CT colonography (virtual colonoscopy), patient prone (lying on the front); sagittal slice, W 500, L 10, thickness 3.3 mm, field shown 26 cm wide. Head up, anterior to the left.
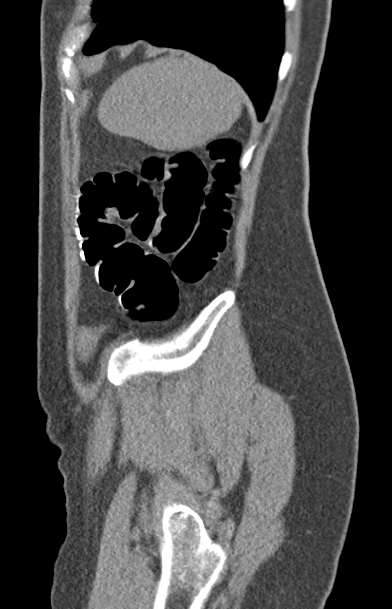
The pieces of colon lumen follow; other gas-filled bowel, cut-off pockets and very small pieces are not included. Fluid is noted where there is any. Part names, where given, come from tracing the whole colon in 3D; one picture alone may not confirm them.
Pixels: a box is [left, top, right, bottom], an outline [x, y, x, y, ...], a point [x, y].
The plane lies 11 cm left of the midline. Colon lumen: 5 pieces.
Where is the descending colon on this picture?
Outline [218, 193, 227, 201, 226, 206, 220, 211, 229, 218, 227, 226, 220, 226, 218, 229, 225, 233, 223, 247, 216, 249, 215, 255, 210, 255, 209, 259, 213, 264, 197, 279, 183, 279, 175, 269, 175, 261, 203, 224, 203, 213, 210, 208, 207, 203, 208, 196, 216, 196], 2.0 cm wide; descending colon running into the splenic flexure, [211, 141, 236, 190], 1.2 cm wide.
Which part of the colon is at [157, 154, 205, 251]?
Transverse colon, 2.4 cm wide.
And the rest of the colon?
Transverse colon, outline [99, 174, 109, 175, 113, 185, 117, 175, 131, 175, 134, 186, 145, 186, 153, 199, 156, 214, 144, 238, 133, 229, 142, 207, 124, 218, 117, 203, 105, 203, 94, 219, 123, 232, 112, 250, 133, 244, 144, 258, 152, 255, 167, 266, 176, 288, 167, 315, 132, 314, 147, 310, 143, 300, 123, 303, 135, 278, 117, 293, 117, 282, 107, 288, 100, 281, 104, 259, 91, 264, 86, 258, 83, 244, 91, 237, 82, 235, 79, 223, 82, 188, 88, 182, 96, 187], 2.5 cm wide, gas, with bright residue at its wall.
Transverse colon, [143, 160, 162, 176], 0.9 cm wide.